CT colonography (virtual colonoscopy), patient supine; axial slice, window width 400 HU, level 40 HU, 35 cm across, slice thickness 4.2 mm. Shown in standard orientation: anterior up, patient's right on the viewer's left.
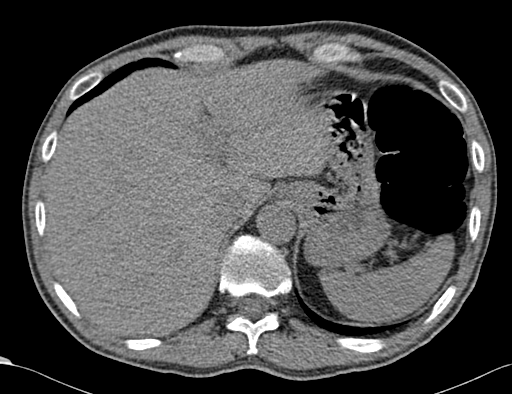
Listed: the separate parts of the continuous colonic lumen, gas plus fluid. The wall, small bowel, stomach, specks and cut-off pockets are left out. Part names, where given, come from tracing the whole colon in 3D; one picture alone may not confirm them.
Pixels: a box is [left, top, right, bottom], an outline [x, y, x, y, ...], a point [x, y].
Level: about 16 cm above the iliac crests. One piece of colon lumen.
1. Descending colon running into the left colic (splenic) flexure, on the patient's left: [369, 89, 466, 230]; 4.3 cm wide; gas-filled, no fluid.